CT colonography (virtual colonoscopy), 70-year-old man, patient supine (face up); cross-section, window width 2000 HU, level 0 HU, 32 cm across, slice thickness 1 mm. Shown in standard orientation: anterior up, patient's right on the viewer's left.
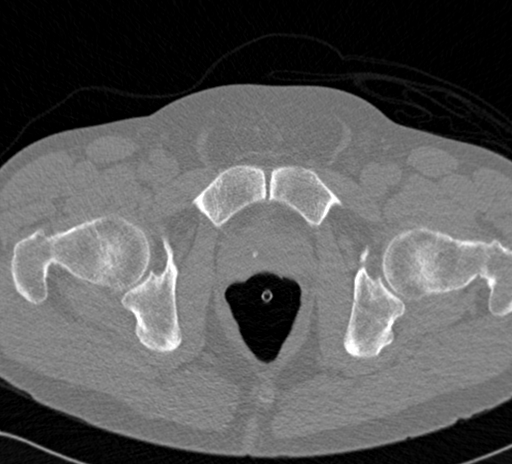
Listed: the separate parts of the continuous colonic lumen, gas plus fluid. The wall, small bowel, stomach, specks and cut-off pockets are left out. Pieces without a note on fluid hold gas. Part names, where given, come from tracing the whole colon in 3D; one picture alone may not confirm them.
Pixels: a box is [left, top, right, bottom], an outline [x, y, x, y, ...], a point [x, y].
Level: about 18 cm below the iliac crests. Colon lumen: one piece.
1. Rectum, near the midline: [226, 275, 299, 360]; 3.8 cm wide.